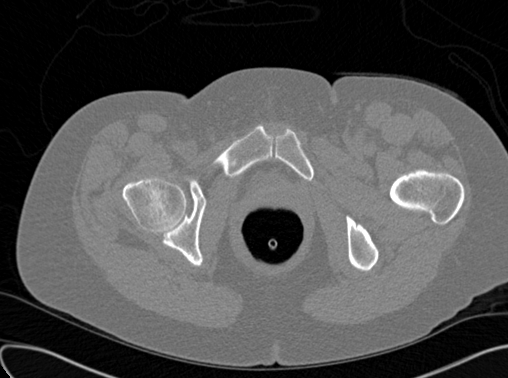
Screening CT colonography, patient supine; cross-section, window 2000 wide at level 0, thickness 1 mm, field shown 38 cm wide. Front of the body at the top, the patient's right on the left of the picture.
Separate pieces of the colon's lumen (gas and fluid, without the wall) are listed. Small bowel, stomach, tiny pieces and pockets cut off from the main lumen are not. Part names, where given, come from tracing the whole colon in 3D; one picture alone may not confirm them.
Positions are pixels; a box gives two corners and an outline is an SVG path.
Level: about 17 cm below the iliac crests. One piece of colon lumen.
1. Rectum: x1=242 y1=209 x2=302 y2=262; 3.8 cm wide; no fluid.